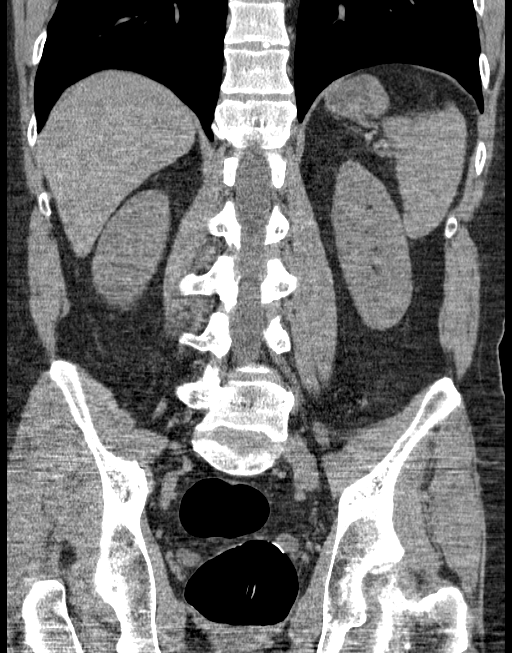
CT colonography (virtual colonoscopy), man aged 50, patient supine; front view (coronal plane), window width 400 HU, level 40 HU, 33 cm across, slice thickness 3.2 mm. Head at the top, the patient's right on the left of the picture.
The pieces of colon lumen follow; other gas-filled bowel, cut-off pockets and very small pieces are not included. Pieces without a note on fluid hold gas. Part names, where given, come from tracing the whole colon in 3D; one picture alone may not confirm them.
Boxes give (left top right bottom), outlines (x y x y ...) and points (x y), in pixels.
The open lumen of the colon shows in 2 places.
1. Upper rectum or lowest sigmoid colon, near the midline: (181 479 267 536); 3.4 cm wide.
2. Rectum, near the midline: (186 541 296 623); 5.0 cm wide; gas-filled; some tagged residue lies along the wall.